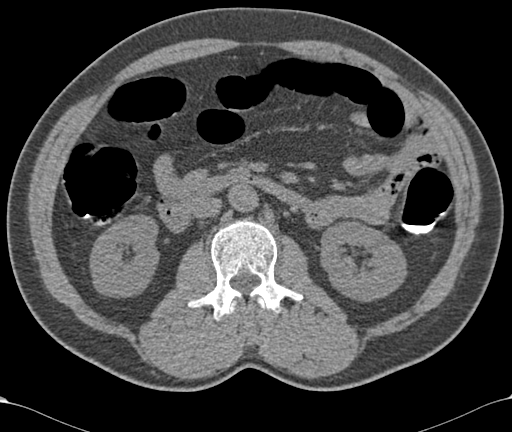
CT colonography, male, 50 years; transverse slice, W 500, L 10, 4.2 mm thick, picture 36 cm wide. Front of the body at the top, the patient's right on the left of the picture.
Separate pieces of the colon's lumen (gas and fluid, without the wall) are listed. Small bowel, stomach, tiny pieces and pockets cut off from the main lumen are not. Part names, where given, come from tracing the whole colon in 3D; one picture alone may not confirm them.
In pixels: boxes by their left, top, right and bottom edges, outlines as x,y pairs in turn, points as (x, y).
The fluid lies against the back wall of the bowel, so the patient is supine (face up).
The slice lies about 8 cm above the top of the iliac crests. 3 separate pieces of colon lumen.
1. Ascending colon, on the patient's right: (l=64, t=149, r=135, b=214); 3.2 cm wide; filled with gas.
2. Transverse colon, on the patient's right: (l=112, t=79, r=183, b=120); 2.8 cm wide; gas-filled, no fluid.
3. Descending colon, on the patient's left: (l=405, t=169, r=451, b=232); 2.9 cm wide; about 10% fluid, tagged bright, near 1020 HU, up to 8 mm deep, fluid at (l=405, t=221, r=433, b=232).